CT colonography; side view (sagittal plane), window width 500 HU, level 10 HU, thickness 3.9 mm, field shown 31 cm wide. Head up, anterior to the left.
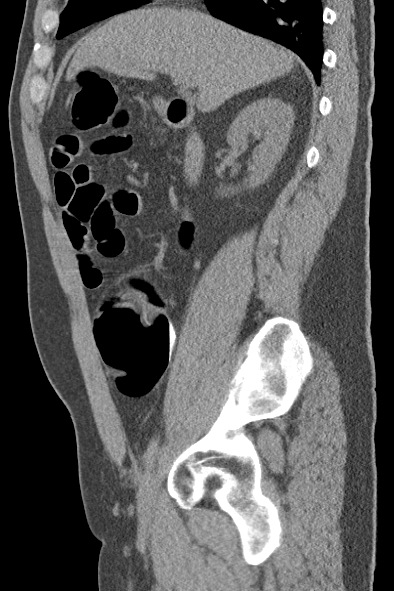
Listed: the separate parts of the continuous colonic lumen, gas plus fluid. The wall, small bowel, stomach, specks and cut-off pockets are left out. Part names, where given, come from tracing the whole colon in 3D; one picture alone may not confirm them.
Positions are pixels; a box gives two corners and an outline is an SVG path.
Patient supine: fluid settles along the posterior wall.
The plane lies 5 cm right of the midline. 2 separate pieces of colon lumen.
Transverse colon near the hepatic flexure at x1=73 y1=80 x2=115 y2=127: 2.5 cm wide, gas only. Cecum at x1=95 y1=310 x2=175 y2=394: 3.7 cm wide, about 5% fluid, tagged (290 HU), up to 6 mm deep, fluid at x1=168 y1=323 x2=175 y2=355.